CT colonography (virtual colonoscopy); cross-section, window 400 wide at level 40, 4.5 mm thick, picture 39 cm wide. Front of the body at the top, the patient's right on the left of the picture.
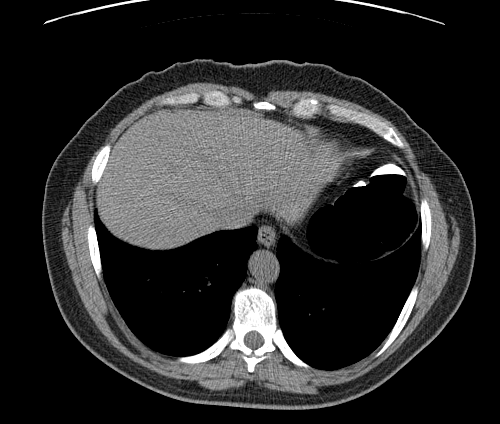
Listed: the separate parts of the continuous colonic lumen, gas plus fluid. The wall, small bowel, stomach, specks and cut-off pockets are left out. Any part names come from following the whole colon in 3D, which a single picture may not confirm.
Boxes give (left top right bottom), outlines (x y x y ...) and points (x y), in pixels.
Patient prone: fluid settles along the front wall.
Height: about 23 cm above the iliac crests. The open lumen of the colon shows in one place.
| Part | Side | Place | Width | Content |
| --- | --- | --- | --- | --- |
| splenic flexure | on the patient's left | outline (387 164 404 173 401 198 415 217 412 227 406 227 408 233 390 248 379 239 382 249 361 260 353 253 348 255 352 260 342 260 317 250 309 236 315 214 330 206 335 209 336 202 359 182 375 187 372 174) | 4.5 cm | 5% of it is fluid, tagged (760 HU), up to 11 mm deep, fluid at (372 164 404 177) and (354 182 366 187) |